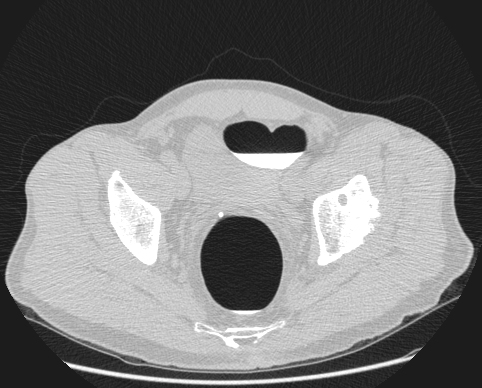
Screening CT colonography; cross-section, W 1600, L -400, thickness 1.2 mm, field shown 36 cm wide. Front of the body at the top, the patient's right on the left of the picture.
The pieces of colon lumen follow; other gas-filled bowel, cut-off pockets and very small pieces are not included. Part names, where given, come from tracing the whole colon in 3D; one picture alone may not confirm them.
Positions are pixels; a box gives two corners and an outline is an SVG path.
The fluid lies against the posterior wall of the bowel, so the patient is supine.
Height: about 12 cm below the iliac crests. 2 separate pieces of colon lumen.
1. Rectum, near the midline: x1=201 y1=217 x2=281 y2=313; 5.9 cm wide; gas-filled, no fluid.
2. Sigmoid colon, near the midline: x1=224 y1=121 x2=305 y2=168; 3.0 cm wide; 30% of it is fluid, tagged (1030 HU), up to 13 mm deep, fluid at x1=233 y1=151 x2=301 y2=168.